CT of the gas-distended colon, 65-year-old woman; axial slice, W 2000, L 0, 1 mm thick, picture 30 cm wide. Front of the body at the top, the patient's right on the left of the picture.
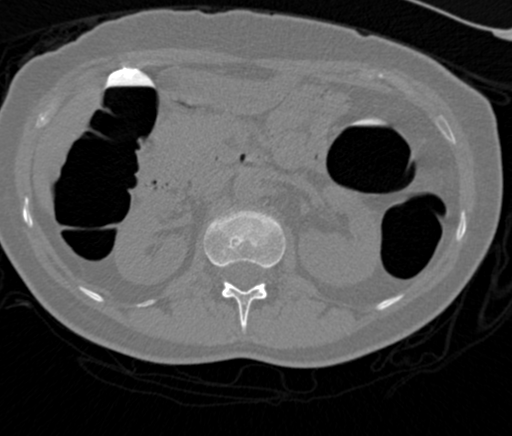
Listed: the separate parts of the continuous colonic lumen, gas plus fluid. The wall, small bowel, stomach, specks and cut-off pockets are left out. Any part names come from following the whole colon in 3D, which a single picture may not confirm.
Boxes give (left top right bottom), outlines (x y x y ...) and points (x y), in pixels.
Position: prone (face down), as the fluid layers on the anterior side.
The slice lies about 10 cm above the iliac crests. 4 separate pieces of colon lumen.
| Part | Side | Place | Width | Content |
| --- | --- | --- | --- | --- |
| transverse colon running into the right colic (hepatic) flexure | on the patient's right | outline (123 67 136 68 147 76 156 97 150 131 135 140 137 169 133 173 135 184 126 189 127 211 119 221 100 226 60 223 55 211 55 184 73 144 86 132 110 139 90 122 98 110 115 115 104 105 106 84 110 74) | 4.1 cm | about 10% fluid, tagged (930 HU), up to 13 mm deep, fluid at (106 67 153 89) |
| right colic (hepatic) flexure | on the patient's right | (62 229 115 259) | 1.7 cm | no fluid |
| transverse colon | on the patient's left | (327 119 413 192) | 4.1 cm | fluid fills about 5%, tagged bright, near 450 HU, up to 5 mm deep, fluid at (352 119 385 127) |
| descending colon | on the patient's left | (381 195 444 278) | 3.3 cm | no fluid |